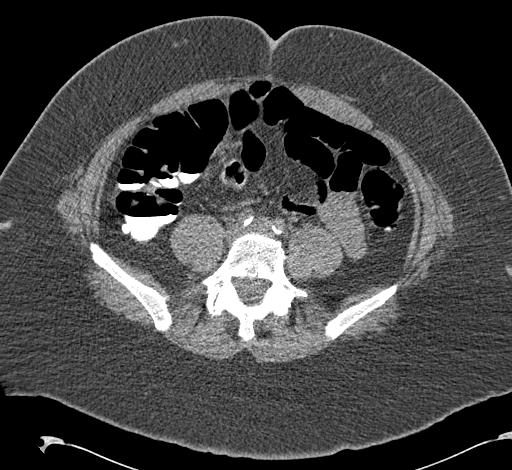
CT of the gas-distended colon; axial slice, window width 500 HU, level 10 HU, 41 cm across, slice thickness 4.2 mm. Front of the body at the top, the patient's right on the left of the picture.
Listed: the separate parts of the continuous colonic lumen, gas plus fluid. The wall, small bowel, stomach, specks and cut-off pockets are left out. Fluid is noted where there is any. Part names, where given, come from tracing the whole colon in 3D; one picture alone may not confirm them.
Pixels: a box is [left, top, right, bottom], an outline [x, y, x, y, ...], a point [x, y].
Position: supine, as the fluid layers on the posterior side.
Height: about 1 cm below the top of the iliac crests. The open lumen of the colon shows in 6 places.
| Part | Side | Place | Width | Content |
| --- | --- | --- | --- | --- |
| loop of colon | on the patient's right | outline [120, 196, 126, 200, 125, 208, 129, 211, 134, 210, 144, 197, 151, 197, 156, 208, 174, 207, 176, 209, 174, 218, 160, 224, 155, 233, 146, 239, 135, 237, 131, 231, 123, 233, 122, 225, 126, 225, 127, 220, 126, 213, 117, 205, 117, 198] | 2.5 cm | 60% of it is fluid, tagged bright, near 740 HU, up to 22 mm deep, fluid at [122, 213, 174, 239] |
| loop of colon | on the patient's right | outline [209, 101, 222, 104, 226, 126, 196, 177, 168, 187, 154, 185, 153, 179, 160, 178, 152, 174, 138, 188, 120, 187, 123, 170, 140, 178, 146, 174, 144, 168, 123, 162, 129, 148, 145, 156, 149, 153, 146, 146, 134, 142, 143, 130, 157, 132, 161, 127, 155, 124, 158, 118, 177, 113, 191, 129, 186, 114, 203, 134, 205, 131, 190, 107] | 4.5 cm | about 10% fluid, tagged bright, near 810 HU, up to 14 mm deep, fluid at [153, 171, 199, 187] and [120, 182, 143, 189] |
| loop of colon | on the patient's right | [156, 190, 180, 201] | 0.9 cm | gas |
| loop of colon | near the midline | [231, 93, 254, 125] | 1.9 cm | gas |
| loop of colon | on the patient's left | outline [379, 171, 385, 174, 390, 180, 391, 191, 394, 193, 396, 192, 399, 186, 401, 189, 401, 195, 396, 201, 394, 209, 389, 212, 380, 212, 372, 215, 372, 212, 382, 210, 388, 206, 381, 204, 382, 203, 379, 199, 368, 197, 364, 194, 362, 184, 367, 175] | 2.1 cm | gas |
| loop of colon | on the patient's left | [376, 215, 395, 225] | 0.5 cm | gas |